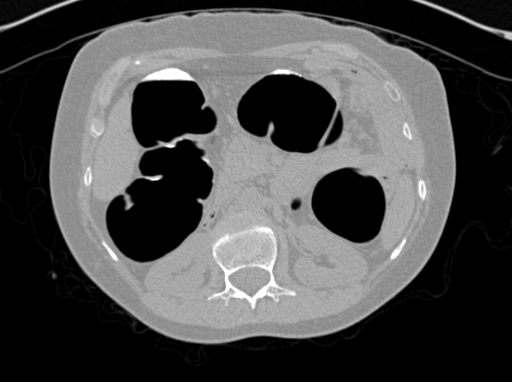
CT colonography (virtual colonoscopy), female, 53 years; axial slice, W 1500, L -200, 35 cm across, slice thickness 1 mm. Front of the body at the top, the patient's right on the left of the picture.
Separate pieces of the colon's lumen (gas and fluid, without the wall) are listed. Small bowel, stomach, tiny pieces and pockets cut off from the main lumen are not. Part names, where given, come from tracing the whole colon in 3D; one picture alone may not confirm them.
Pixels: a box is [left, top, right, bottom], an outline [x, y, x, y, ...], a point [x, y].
The fluid lies against the front wall of the bowel, so the patient is prone (face down).
Height: about 10 cm above the top of the iliac crests. The open lumen of the colon shows in 5 places.
Hepatic flexure, on the patient's right, at outline [183, 140, 202, 151, 199, 158, 212, 172, 208, 194, 196, 198, 201, 205, 200, 218, 179, 244, 161, 256, 144, 261, 133, 259, 114, 242, 107, 226, 107, 210, 118, 196, 122, 196, 125, 211, 135, 204, 126, 190, 137, 179, 158, 181, 163, 177, 161, 173, 142, 173, 140, 162, 146, 152, 174, 148]: 4.3 cm wide, gas-filled; some tagged residue lies along the wall. Transverse colon, on the patient's right, at [132, 68, 215, 146]: 4.5 cm wide, fluid fills about 10%, tagged bright, near 1020 HU, up to 10 mm deep, fluid at [142, 68, 192, 82]. Transverse colon, on the patient's left, at [238, 70, 335, 152]: 4.2 cm wide, under 5% fluid, tagged bright, near 760 HU, up to 3 mm deep, fluid at [272, 70, 293, 74]. Descending colon, on the patient's left, at [312, 168, 384, 241]: 4.3 cm wide, no fluid. Transverse colon, on the patient's left, at [326, 112, 341, 143]: 0.7 cm wide, gas-filled, no fluid.